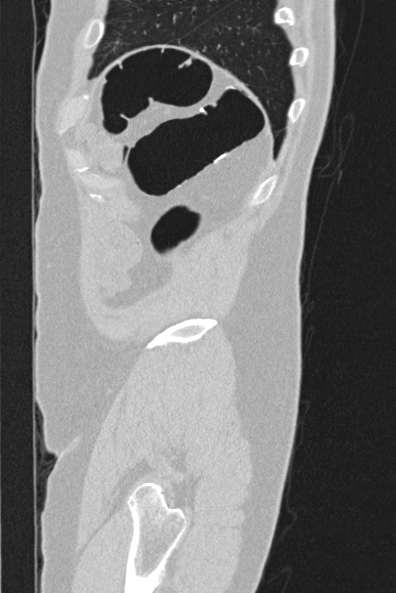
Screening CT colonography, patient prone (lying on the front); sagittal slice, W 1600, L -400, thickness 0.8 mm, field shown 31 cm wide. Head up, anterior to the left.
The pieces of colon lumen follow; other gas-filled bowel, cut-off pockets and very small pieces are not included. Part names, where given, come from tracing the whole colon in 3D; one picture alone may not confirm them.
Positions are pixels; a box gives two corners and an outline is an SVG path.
The plane lies 13 cm left of the midline. The open lumen of the colon shows in 3 places.
1. Colonic loop: outline M155 48L161 53L165 49L187 53L178 69L190 66L193 59L204 62L211 73L205 94L186 106L148 96L147 106L135 115H118L126 121L121 131H109L104 126L102 102L106 76L116 66L122 70V62L131 55Z; 3.6 cm wide; gas only.
2. Colonic loop: outline M231 89L247 97L260 111L261 129L166 193L143 191L128 163L136 143L167 121L206 116L204 108H215Z; 4.7 cm wide; gas-filled; some tagged residue lies along the wall.
3. Colonic loop: outline M176 207H184L188 211L197 214L196 226L188 237L180 240L176 245L160 251L152 242V231L161 217Z; 2.5 cm wide; gas only.